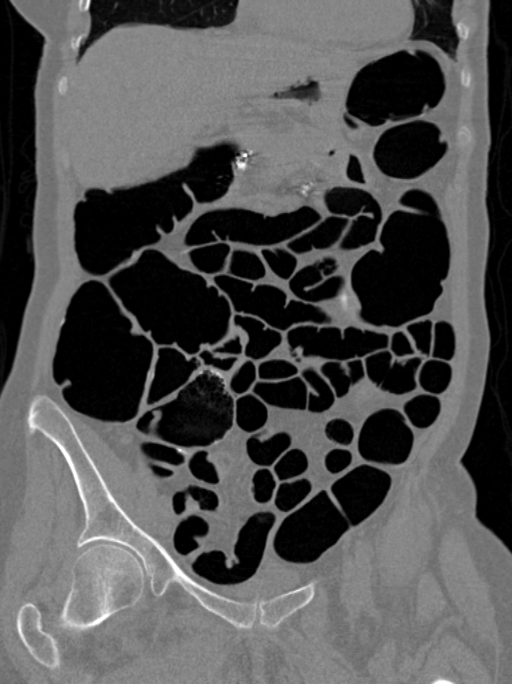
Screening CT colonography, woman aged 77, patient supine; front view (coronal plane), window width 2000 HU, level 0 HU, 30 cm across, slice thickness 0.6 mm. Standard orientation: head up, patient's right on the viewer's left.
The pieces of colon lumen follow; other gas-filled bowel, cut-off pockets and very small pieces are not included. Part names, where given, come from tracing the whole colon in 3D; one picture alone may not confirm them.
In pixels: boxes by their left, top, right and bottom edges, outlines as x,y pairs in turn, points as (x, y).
12 separate pieces of colon lumen.
1. Ascending colon near the cecum, on the patient's right: (l=54, t=281, r=151, b=421); 4.6 cm wide; gas-filled, no fluid.
2. Transverse colon running into the right colic (hepatic) flexure, on the patient's right: outline (221,145,229,145,238,153,229,162,232,176,221,196,198,201,183,181,180,185,190,198,191,208,180,219,172,214,170,231,156,223,157,241,136,247,130,256,104,273,83,267,76,250,75,210,79,202,87,201,88,191,113,194,157,182,186,169,199,150); 3.9 cm wide; no fluid.
3. Transverse colon, on the patient's right: outline (146,250,158,251,178,269,198,274,206,288,213,287,219,298,223,296,229,316,219,339,201,342,198,350,188,353,175,340,156,342,152,330,145,331,136,315,126,308,111,286,111,277,134,265); 4.1 cm wide; filled with gas.
4. Cecum, on the patient's right: outline (145,444,158,444,166,446,167,448,172,448,182,457,182,460,178,463,171,463,167,460,153,458,144,451,143,445); 0.9 cm wide; filled with gas.
5. Cecum, on the patient's right: outline (161,348,171,348,179,352,186,362,194,358,193,362,196,366,184,383,168,394,149,403,149,393,155,377,156,365,160,357,159,350); 1.9 cm wide; no fluid.
6. Cecum, on the patient's right: outline (213,371,221,374,222,389,231,399,232,413,226,411,231,416,231,425,220,437,214,438,214,443,182,445,163,439,157,432,163,412,159,407,155,408,175,400,180,390,185,390,197,377,211,375); 3.2 cm wide; a trace of fluid.
7. Sigmoid colon, on the patient's left: outline (323,490,346,520,346,529,313,560,285,559,276,551,274,544,279,528,286,517); 2.9 cm wide; no fluid.
8. Sigmoid colon, on the patient's left: outline (361,466,385,472,389,476,389,485,383,499,374,510,353,525,333,492,332,486,349,472); 2.6 cm wide; gas only.
9. Left colic (splenic) flexure running into the transverse colon, on the patient's left: (l=347, t=51, r=443, b=125); 3.5 cm wide; filled with gas.
10. Transverse colon, on the patient's left: (l=352, t=190, r=448, b=325); 4.2 cm wide; no fluid.
11. Sigmoid-descending junction, on the patient's left: (l=359, t=410, r=412, b=463); 2.8 cm wide; filled with gas.
12. Transverse colon, on the patient's left: (l=374, t=122, r=445, b=178); 3.0 cm wide; gas-filled, no fluid.